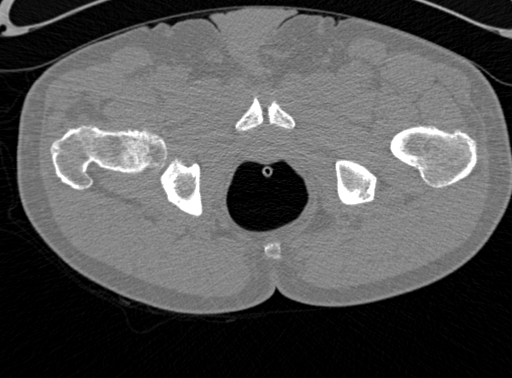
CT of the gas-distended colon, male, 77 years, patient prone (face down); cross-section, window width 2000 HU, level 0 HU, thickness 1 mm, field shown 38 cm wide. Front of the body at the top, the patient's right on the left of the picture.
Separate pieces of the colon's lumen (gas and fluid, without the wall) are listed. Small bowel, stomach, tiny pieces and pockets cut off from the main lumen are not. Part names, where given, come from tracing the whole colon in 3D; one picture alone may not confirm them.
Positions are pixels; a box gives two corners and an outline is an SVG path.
Level: about 17 cm below the top of the iliac crests. One piece of colon lumen.
1. Rectum, near the midline: x1=227 y1=162 x2=307 y2=230; 4.0 cm wide; gas only.